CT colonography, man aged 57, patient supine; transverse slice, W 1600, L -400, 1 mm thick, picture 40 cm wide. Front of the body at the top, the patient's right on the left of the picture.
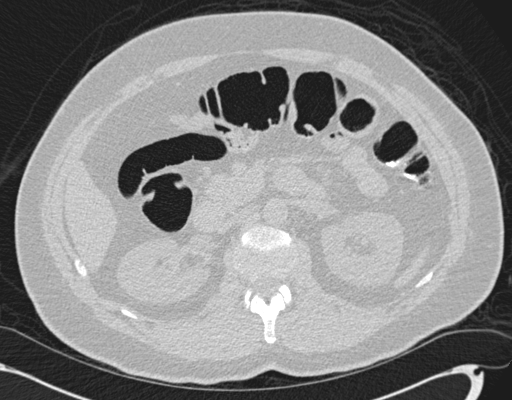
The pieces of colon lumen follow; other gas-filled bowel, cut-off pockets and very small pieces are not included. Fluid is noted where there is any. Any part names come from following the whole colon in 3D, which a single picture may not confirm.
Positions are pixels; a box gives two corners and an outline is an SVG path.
Level: about 11 cm above the top of the iliac crests. Colon lumen: 6 pieces.
1. Colon, on the patient's right: x1=142 y1=174 x2=191 y2=230; 3.0 cm wide.
2. Colon, on the patient's right: x1=207 y1=89 x2=218 y2=116; 0.6 cm wide.
3. Colon, near the midline: x1=218 y1=67 x2=287 y2=129; 3.6 cm wide.
4. Colon, on the patient's left: x1=294 y1=72 x2=335 y2=135; 3.1 cm wide.
5. Colon, on the patient's left: outline M399 122H405L410 126L416 136V140L399 157L400 160L398 164L394 166L386 165L384 161L375 154L374 146L376 144L378 147L384 134Z; 2.2 cm wide; fluid fills about 10%, tagged (480 HU), up to 8 mm deep, fluid at x1=384 y1=157 x2=400 y2=166.
6. Colon, on the patient's left: x1=405 y1=157 x2=427 y2=173; 1.0 cm wide; gas-filled; some tagged residue lies along the wall.